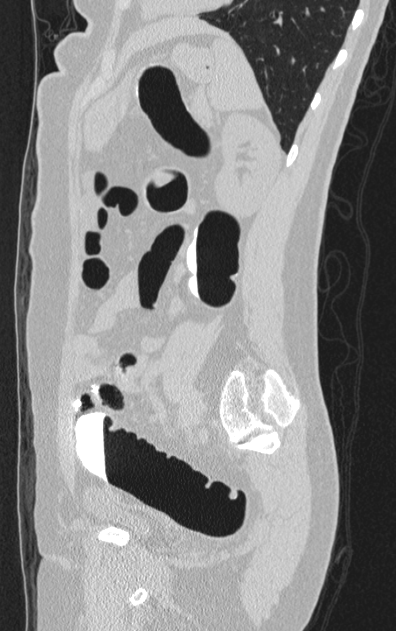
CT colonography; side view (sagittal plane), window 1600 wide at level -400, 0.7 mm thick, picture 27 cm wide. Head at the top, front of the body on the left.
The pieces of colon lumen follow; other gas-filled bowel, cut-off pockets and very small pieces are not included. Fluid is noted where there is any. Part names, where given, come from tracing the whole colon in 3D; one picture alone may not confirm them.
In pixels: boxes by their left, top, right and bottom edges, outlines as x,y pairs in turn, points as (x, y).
The fluid lies against the front wall of the bowel, so the patient is prone (face down).
The plane lies 6 cm left of the midline. 4 separate pieces of colon lumen.
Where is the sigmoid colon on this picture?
Outline (87,414,103,414,110,420,110,433,121,429,132,433,138,441,142,439,164,453,167,460,172,456,189,465,192,471,207,478,205,489,214,482,222,483,229,489,230,500,236,499,241,491,241,524,224,536,191,529,93,473,84,466,76,448,76,422), 3.6 cm wide, 15% of it is fluid, tagged (1060 HU), up to 23 mm deep, fluid at (l=75, t=414, r=107, b=480).
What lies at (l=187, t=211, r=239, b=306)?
Descending colon, 3.4 cm wide, about 15% fluid, tagged (1080 HU), up to 10 mm deep, fluid at (l=187, t=229, r=200, b=298).
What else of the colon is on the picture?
Descending colon running into the left colic (splenic) flexure, outline (156,66,172,73,185,110,206,135,208,148,204,154,187,154,174,146,162,137,143,110,139,82,146,70), 2.7 cm wide.
Transverse colon, (l=147, t=173, r=186, b=211), 1.8 cm wide.